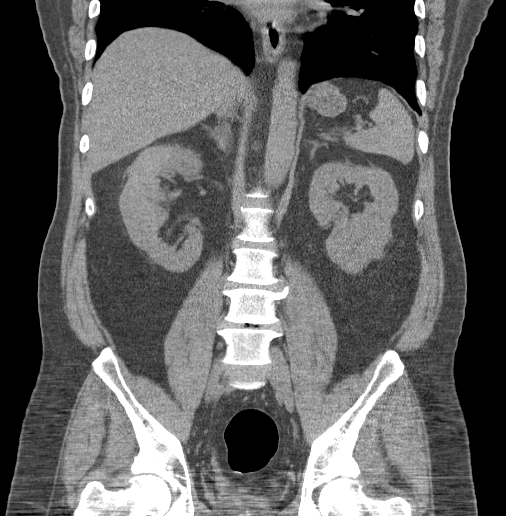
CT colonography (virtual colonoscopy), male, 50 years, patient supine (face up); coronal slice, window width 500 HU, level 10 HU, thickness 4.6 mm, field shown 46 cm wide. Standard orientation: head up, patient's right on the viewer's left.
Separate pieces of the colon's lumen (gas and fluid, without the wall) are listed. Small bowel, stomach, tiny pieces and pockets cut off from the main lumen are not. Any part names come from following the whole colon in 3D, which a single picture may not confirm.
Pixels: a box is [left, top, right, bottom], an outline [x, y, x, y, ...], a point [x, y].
The open lumen of the colon shows in one place.
1. Rectum near the sigmoid colon, near the midline: [225, 411, 277, 470]; 4.5 cm wide; no fluid.